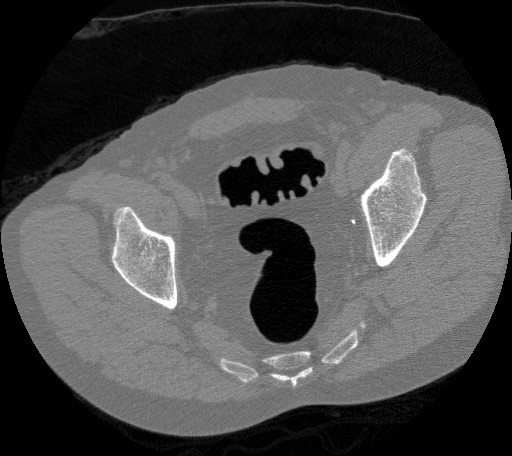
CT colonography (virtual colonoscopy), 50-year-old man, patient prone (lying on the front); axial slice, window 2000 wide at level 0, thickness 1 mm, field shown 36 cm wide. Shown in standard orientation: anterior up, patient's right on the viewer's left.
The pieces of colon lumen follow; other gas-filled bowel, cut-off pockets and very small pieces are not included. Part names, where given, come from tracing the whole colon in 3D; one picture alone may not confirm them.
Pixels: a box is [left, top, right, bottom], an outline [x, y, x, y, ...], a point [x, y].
Height: about 11 cm below the top of the iliac crests. The open lumen of the colon shows in 2 places.
Sigmoid colon, near the midline, at outline [297, 148, 307, 150, 314, 159, 322, 162, 324, 171, 322, 175, 315, 176, 314, 185, 306, 172, 301, 175, 298, 184, 306, 191, 303, 195, 296, 196, 295, 191, 289, 189, 288, 197, 285, 197, 279, 188, 276, 191, 277, 201, 269, 204, 265, 197, 259, 202, 260, 193, 254, 189, 249, 194, 249, 205, 231, 205, 230, 199, 222, 192, 219, 179, 221, 173, 230, 167, 239, 167, 242, 161, 251, 157, 257, 170, 267, 176, 270, 172, 267, 159, 272, 168, 280, 170, 285, 164, 280, 157, 282, 153]: 2.2 cm wide, gas-filled, no fluid. Sigmoid colon near the rectum, near the midline, at [240, 219, 317, 341]: 4.5 cm wide, filled with gas.